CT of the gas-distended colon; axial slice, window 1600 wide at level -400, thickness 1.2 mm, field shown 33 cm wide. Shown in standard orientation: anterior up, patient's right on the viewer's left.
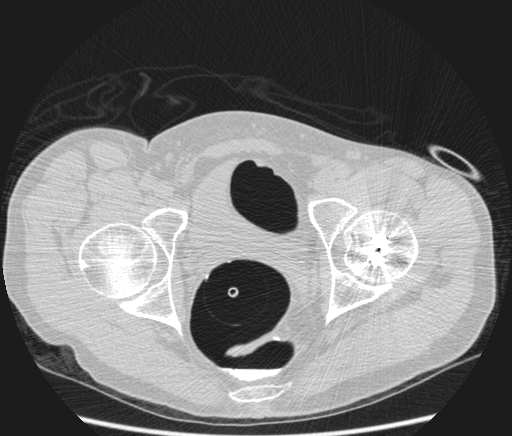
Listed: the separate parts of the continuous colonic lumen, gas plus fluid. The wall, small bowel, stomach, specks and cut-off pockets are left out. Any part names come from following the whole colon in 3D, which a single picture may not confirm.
Boxes give (left top right bottom), outlines (x y x y ...) and points (x y), in pixels.
The fluid lies against the posterior wall of the bowel, so the patient is supine (face up).
The slice lies about 14 cm below the top of the iliac crests. The open lumen of the colon shows in 2 places.
Rectum near the sigmoid colon, near the midline, at (191 260 292 379): 5.1 cm wide, about 5% fluid, tagged bright, near 1220 HU, up to 9 mm deep, fluid at (220 366 282 379). Sigmoid colon, near the midline, at (231 161 296 232): 3.4 cm wide, filled with gas.
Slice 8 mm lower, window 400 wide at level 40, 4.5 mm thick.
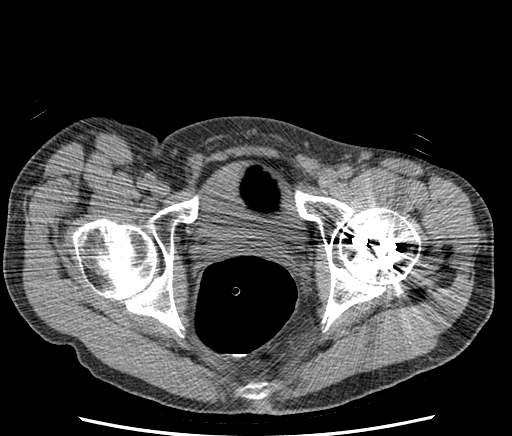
The open lumen of the colon shows in 2 places.
Rectum, near the midline, at (198 258 295 352): 5.7 cm wide, gas only. Sigmoid colon, near the midline, at (247 173 272 203): 1.5 cm wide, gas only.
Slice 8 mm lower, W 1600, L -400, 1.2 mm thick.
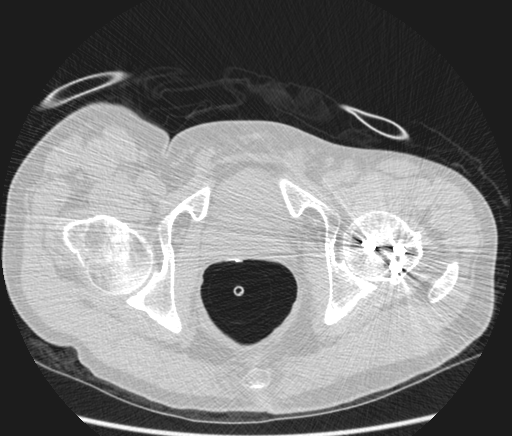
One piece of colon lumen.
Rectum, near the midline, at (201 260 296 343): 5.0 cm wide, gas only.